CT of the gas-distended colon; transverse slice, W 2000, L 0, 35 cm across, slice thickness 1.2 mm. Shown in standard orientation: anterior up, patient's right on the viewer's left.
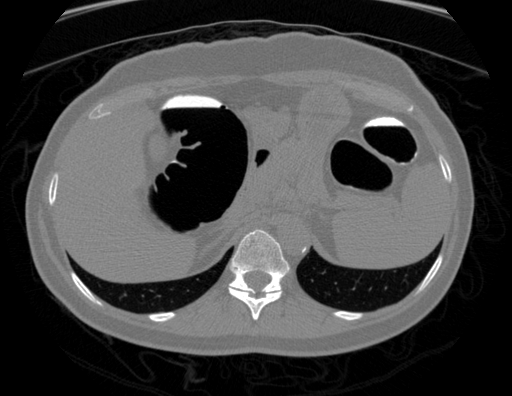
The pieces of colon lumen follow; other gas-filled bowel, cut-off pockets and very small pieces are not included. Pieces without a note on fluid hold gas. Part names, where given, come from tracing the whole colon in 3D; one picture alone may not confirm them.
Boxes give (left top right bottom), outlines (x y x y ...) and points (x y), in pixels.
Patient prone: fluid settles along the anterior wall.
The slice lies about 16 cm above the iliac crests. The open lumen of the colon shows in 3 places.
1. Transverse colon running into the right colic (hepatic) flexure, on the patient's right: (151 95 247 231); 4.0 cm wide; about 10% fluid, contrast-tagged, about 1000 HU, up to 11 mm deep, fluid at (162 95 221 110).
2. Descending colon running into the splenic flexure, on the patient's left: (331 141 391 189); 2.7 cm wide.
3. Splenic flexure, on the patient's left: (364 117 415 161); 2.5 cm wide; fluid fills about 20%, tagged bright, near 1320 HU, up to 8 mm deep, fluid at (365 117 404 128).
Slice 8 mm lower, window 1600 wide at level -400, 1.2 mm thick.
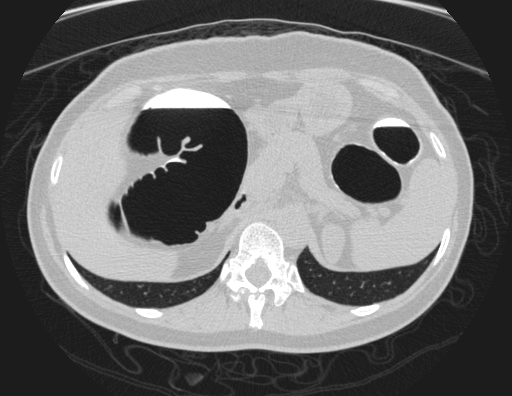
The open lumen of the colon shows in 4 places.
1. Right colic (hepatic) flexure, on the patient's right: (110 206 120 226); 0.6 cm wide.
2. Transverse colon running into the right colic (hepatic) flexure, on the patient's right: (122 89 246 244); 4.5 cm wide; 10% of it is fluid, contrast-tagged, about 980 HU, up to 15 mm deep, fluid at (144 89 229 110).
3. Descending colon near the splenic flexure, on the patient's left: (332 145 400 201); 3.4 cm wide.
4. Splenic flexure running into the transverse colon, on the patient's left: (374 118 418 162); 2.4 cm wide; about 20% fluid, tagged (1260 HU), up to 8 mm deep, fluid at (375 118 408 128).
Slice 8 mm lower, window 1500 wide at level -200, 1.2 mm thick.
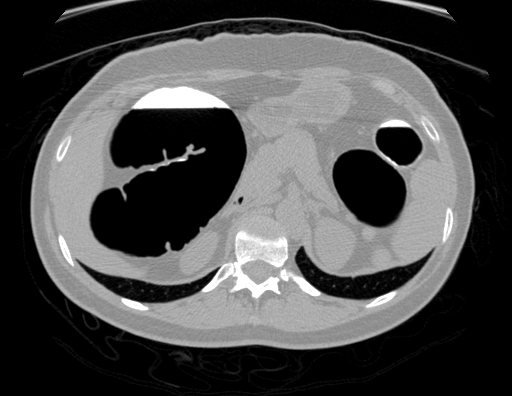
The open lumen of the colon shows in 3 places.
1. Transverse colon running into the right colic (hepatic) flexure, on the patient's right: (91 87 245 256); 4.9 cm wide; about 10% fluid, contrast-tagged, about 970 HU, up to 16 mm deep, fluid at (133 87 227 110).
2. Descending colon near the splenic flexure, on the patient's left: (333 150 405 225); 4.1 cm wide; gas, with bright residue at its wall.
3. Splenic flexure running into the transverse colon, on the patient's left: (376 120 421 164); 2.5 cm wide; about 15% fluid, tagged (1120 HU), up to 6 mm deep, fluid at (380 120 410 128).